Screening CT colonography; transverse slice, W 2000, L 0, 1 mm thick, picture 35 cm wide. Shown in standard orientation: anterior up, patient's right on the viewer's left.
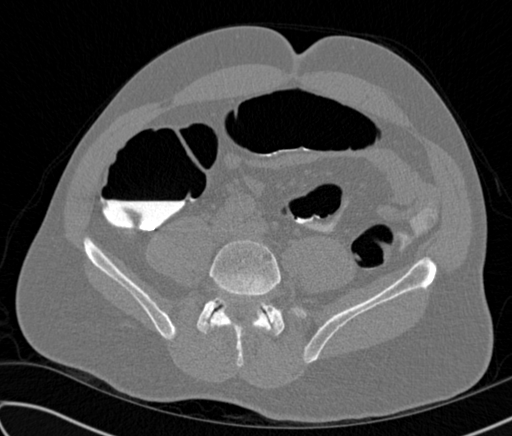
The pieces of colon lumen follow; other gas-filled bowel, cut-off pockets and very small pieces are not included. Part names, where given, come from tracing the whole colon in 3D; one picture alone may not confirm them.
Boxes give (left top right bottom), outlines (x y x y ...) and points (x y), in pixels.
Patient supine (lying on the back): fluid settles along the back wall.
The slice lies about 2 cm below the iliac crests. Colon lumen: 5 pieces.
1. Ascending colon, on the patient's right: (102 129 205 230); 5.5 cm wide; about 25% fluid, contrast-tagged, about 990 HU, up to 23 mm deep, fluid at (103 197 194 230).
2. Cecum-ascending junction, on the patient's right: outline (193 124 207 126 215 135 215 158 208 168 199 161 180 131); 1.9 cm wide; gas only.
3. Transverse colon, on the patient's left: (226 89 377 156); 4.2 cm wide; gas only.
4. Sigmoid colon, on the patient's left: (290 185 341 225); 1.9 cm wide; 15% of it is fluid, tagged bright, near 370 HU, up to 9 mm deep, fluid at (295 213 319 225).
5. Junction of the sigmoid and descending colon, on the patient's left: outline (377 225 386 227 391 233 391 239 387 242 374 238 373 241 382 251 382 261 381 263 372 266 362 266 358 263 362 258 352 250 352 244 367 230); 1.4 cm wide; filled with gas.
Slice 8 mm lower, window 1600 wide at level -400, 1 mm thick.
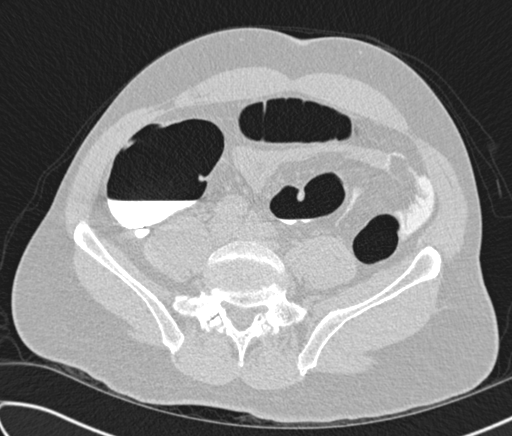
Colon lumen: 4 pieces.
1. Ascending colon near the cecum, on the patient's right: (108 119 223 232); 5.4 cm wide; fluid fills about 20%, tagged (1030 HU), up to 25 mm deep, fluid at (109 197 196 232).
2. Transverse colon, on the patient's left: (239 98 350 141); 2.9 cm wide; gas-filled, no fluid.
3. Sigmoid colon, on the patient's left: outline (330 173 338 179 344 194 340 204 332 211 311 217 307 222 291 224 281 221 272 211 270 207 272 199 285 187 296 189 295 198 301 202 305 198 307 184 320 175); 2.5 cm wide; fluid fills about 5%, tagged (550 HU), up to 5 mm deep, fluid at (279 218 310 224).
4. Junction of the sigmoid and descending colon, on the patient's left: (353 215 398 262); 2.5 cm wide; gas-filled, no fluid.
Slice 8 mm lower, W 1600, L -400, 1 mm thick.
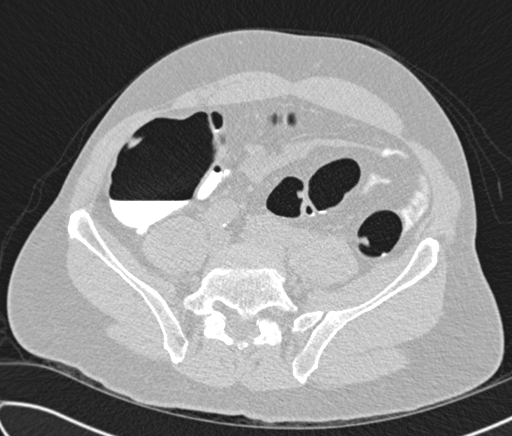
Colon lumen: 5 pieces.
1. Ascending colon near the cecum, on the patient's right: (110 112 212 229); 5.1 cm wide; fluid fills about 20%, contrast-tagged, about 1000 HU, up to 23 mm deep, fluid at (110 197 190 229).
2. Cecum-ascending junction, on the patient's right: (212 112 221 128); 0.7 cm wide; no fluid.
3. Sigmoid colon, near the midline: (267 177 302 216); 2.0 cm wide; gas only.
4. Sigmoid colon, on the patient's left: (309 159 359 209); 2.4 cm wide; filled with gas.
5. Junction of the sigmoid and descending colon, on the patient's left: (358 211 401 255); 2.4 cm wide; no fluid.